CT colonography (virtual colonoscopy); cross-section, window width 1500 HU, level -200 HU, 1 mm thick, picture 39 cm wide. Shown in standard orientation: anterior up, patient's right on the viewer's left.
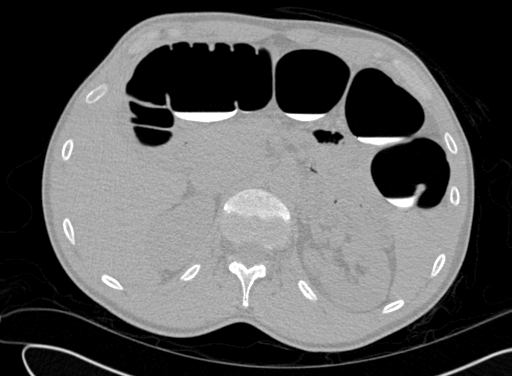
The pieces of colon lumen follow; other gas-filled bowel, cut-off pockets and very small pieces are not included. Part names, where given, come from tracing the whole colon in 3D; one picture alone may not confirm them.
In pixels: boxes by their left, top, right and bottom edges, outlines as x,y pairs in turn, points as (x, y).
Patient supine (lying on the back): fluid settles along the posterior wall.
Height: about 13 cm above the iliac crests. The open lumen of the colon shows in 6 places.
Transverse colon running into the hepatic flexure, on the patient's right, at (l=126, t=42, r=271, b=121): 5.2 cm wide, about 5% fluid, tagged (920 HU), up to 10 mm deep, fluid at (l=175, t=109, r=238, b=121). Hepatic flexure, on the patient's right, at (l=130, t=102, r=172, b=126): 1.3 cm wide, gas only. Hepatic flexure, on the patient's right, at (l=134, t=127, r=170, b=144): 1.2 cm wide, no fluid. Transverse colon, on the patient's left, at (l=276, t=50, r=349, b=120): 5.0 cm wide, 5% of it is fluid, tagged (940 HU), up to 6 mm deep, fluid at (l=286, t=113, r=324, b=120). Transverse colon, on the patient's left, at (l=345, t=68, r=423, b=144): 4.8 cm wide, 5% of it is fluid, tagged bright, near 740 HU, up to 7 mm deep, fluid at (l=357, t=136, r=399, b=144). Descending colon, on the patient's left, at (l=371, t=138, r=449, b=207): 3.6 cm wide, fluid fills about 5%, tagged (710 HU), up to 9 mm deep, fluid at (l=387, t=195, r=413, b=206).
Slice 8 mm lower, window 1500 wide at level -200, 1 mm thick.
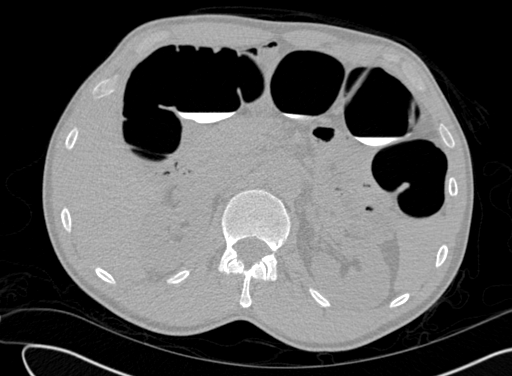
The open lumen of the colon shows in 5 places.
Transverse colon running into the hepatic flexure, on the patient's right, at outline (170,45,176,52,179,46,191,46,196,51,210,48,214,54,222,48,233,50,238,57,246,56,254,63,263,86,250,101,243,98,237,86,239,105,234,113,209,122,183,117,175,105,158,103,159,109,172,112,178,119,180,133,175,149,156,152,164,157,154,159,133,150,143,149,125,140,123,124,128,119,123,114,124,96,133,70,156,50): 5.2 cm wide, 5% of it is fluid, tagged (960 HU), up to 9 mm deep, fluid at (l=179, t=111, r=234, b=122). Transverse colon, on the patient's left, at (l=271, t=51, r=343, b=119): 5.0 cm wide, under 5% fluid, contrast-tagged, about 510 HU, up to 5 mm deep, fluid at (l=285, t=113, r=310, b=119). Transverse colon, on the patient's left, at (l=345, t=68, r=411, b=145): 4.5 cm wide, about 10% fluid, tagged (920 HU), up to 8 mm deep, fluid at (l=355, t=136, r=395, b=145). Transverse colon, on the patient's left, at (l=346, t=68, r=364, b=90): 0.6 cm wide, gas only. Descending colon, on the patient's left, at (l=372, t=140, r=446, b=216): 3.4 cm wide, filled with gas.
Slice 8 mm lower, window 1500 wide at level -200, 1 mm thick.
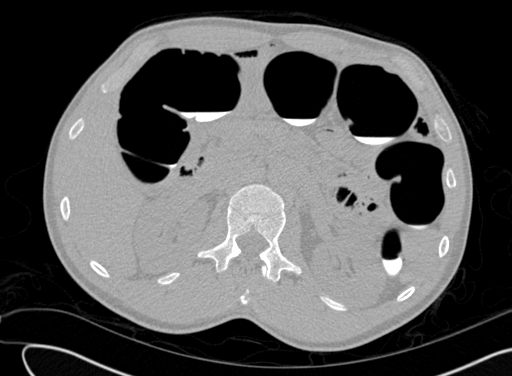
Colon lumen: 5 pieces.
Stretch from the transverse colon to the ascending colon, on the patient's right, at outline (167,49,179,49,183,55,187,50,229,56,238,67,239,95,229,113,210,120,185,116,181,110,163,103,163,109,184,120,186,125,181,131,187,132,189,138,175,162,151,161,168,170,161,179,144,181,135,175,122,154,137,155,119,142,121,93,153,56): 5.0 cm wide, under 5% fluid, contrast-tagged, about 940 HU, up to 8 mm deep, fluid at (l=182, t=111, r=229, b=120). Transverse colon, on the patient's left, at (l=264, t=52, r=335, b=124): 4.9 cm wide, 5% of it is fluid, tagged bright, near 930 HU, up to 6 mm deep, fluid at (l=283, t=117, r=315, b=124). Transverse colon, on the patient's left, at (l=337, t=65, r=417, b=143): 4.9 cm wide, fluid fills about 5%, contrast-tagged, about 900 HU, up to 7 mm deep, fluid at (l=355, t=135, r=391, b=143). Descending colon, on the patient's left, at (l=376, t=142, r=443, b=223): 3.7 cm wide, gas, with bright residue at its wall. Descending colon, on the patient's left, at (l=382, t=231, r=400, b=274): 1.3 cm wide, about 40% fluid, tagged (840 HU), up to 14 mm deep, fluid at (l=383, t=257, r=400, b=274).